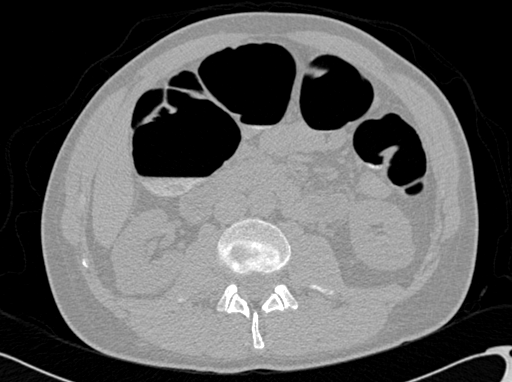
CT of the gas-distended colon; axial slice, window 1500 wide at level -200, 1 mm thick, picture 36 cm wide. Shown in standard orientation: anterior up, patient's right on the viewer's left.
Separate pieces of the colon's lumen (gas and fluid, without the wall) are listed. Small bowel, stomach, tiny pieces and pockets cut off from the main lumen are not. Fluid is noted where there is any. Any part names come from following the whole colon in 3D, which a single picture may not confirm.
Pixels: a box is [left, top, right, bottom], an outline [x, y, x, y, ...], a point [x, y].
The fluid lies against the back wall of the bowel, so the patient is supine.
The slice lies about 6 cm above the iliac crests. Colon lumen: 6 pieces.
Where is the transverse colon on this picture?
Near the midline, [198, 43, 295, 131], 5.1 cm wide, a little fluid, up to 6 mm deep, fluid at [245, 124, 264, 131]; on the patient's left, [300, 55, 372, 129], 3.8 cm wide.
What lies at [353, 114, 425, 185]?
Descending colon, 2.4 cm wide.
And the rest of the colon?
Ascending colon near the right colic (hepatic) flexure, on the patient's right, [132, 89, 240, 196], 5.4 cm wide, fluid fills about 10%, near 120 HU, up to 15 mm deep, fluid at [139, 175, 207, 196].
Ascending colon near the right colic (hepatic) flexure, on the patient's right, outline [183, 71, 192, 73, 200, 85, 201, 89, 198, 90, 170, 85, 169, 83, 171, 79], 1.2 cm wide.
Descending colon, on the patient's left, [406, 183, 421, 193], 0.5 cm wide.
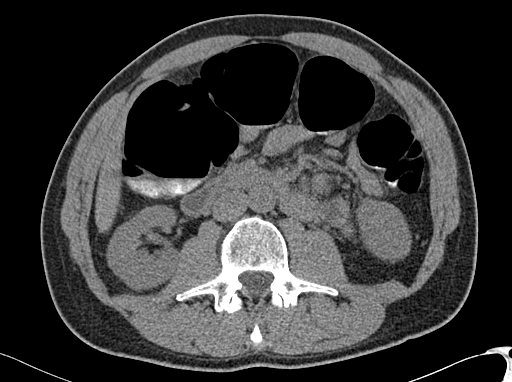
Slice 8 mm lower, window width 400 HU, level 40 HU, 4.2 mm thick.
Colon lumen: 7 pieces.
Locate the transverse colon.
On the patient's right, outline [222, 55, 223, 59, 219, 73, 218, 90, 217, 92, 213, 93, 203, 78, 203, 69, 205, 64, 211, 59], 1.2 cm wide; near the midline, [225, 45, 296, 134], 4.6 cm wide, about 5% fluid, not tagged, about 70 HU, up to 8 mm deep, fluid at [244, 124, 268, 134]; on the patient's left, [300, 57, 372, 129], 4.5 cm wide.
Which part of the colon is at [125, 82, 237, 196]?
Ascending colon near the right colic (hepatic) flexure, 4.9 cm wide, about 15% fluid, about 120 HU, up to 22 mm deep, fluid at [127, 166, 204, 196].
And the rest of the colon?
Descending colon, on the patient's left, [361, 117, 408, 165], 2.9 cm wide.
Descending colon, on the patient's left, [386, 169, 401, 179], 0.6 cm wide.
Descending colon, on the patient's left, [402, 180, 416, 189], 0.6 cm wide.
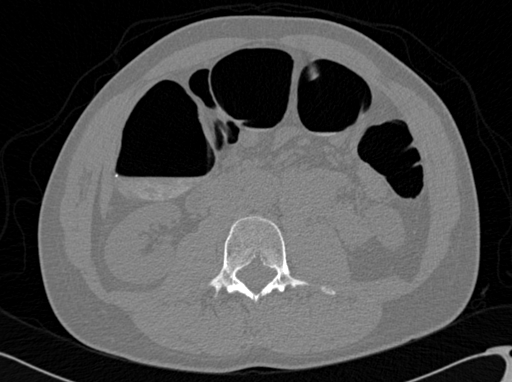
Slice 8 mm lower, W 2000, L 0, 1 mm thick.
4 separate pieces of colon lumen.
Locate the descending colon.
On the patient's left, outline [397, 121, 406, 125, 412, 139, 404, 150, 415, 148, 419, 156, 411, 165, 413, 168, 420, 165, 422, 171, 422, 186, 414, 197, 397, 193, 386, 176, 363, 160, 358, 152, 358, 145, 367, 129], 3.0 cm wide.
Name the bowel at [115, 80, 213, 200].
Ascending colon, 6.0 cm wide, about 20% fluid, near 110 HU, up to 19 mm deep, fluid at [115, 174, 204, 200].
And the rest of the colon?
Transverse colon, near the midline, [211, 49, 292, 130], 5.0 cm wide.
Transverse colon, on the patient's left, [298, 60, 370, 131], 3.9 cm wide, gas-filled; some tagged residue lies along the wall.